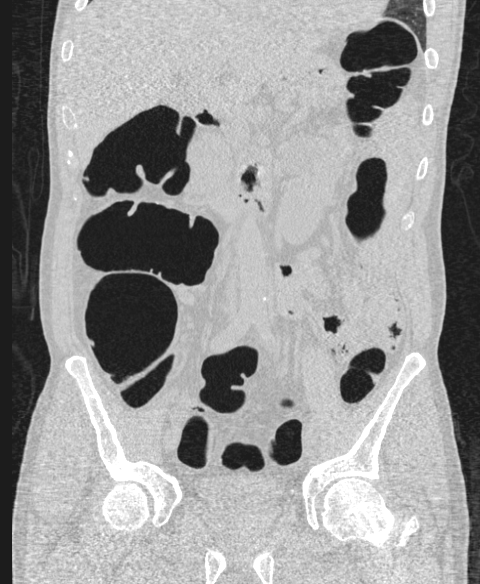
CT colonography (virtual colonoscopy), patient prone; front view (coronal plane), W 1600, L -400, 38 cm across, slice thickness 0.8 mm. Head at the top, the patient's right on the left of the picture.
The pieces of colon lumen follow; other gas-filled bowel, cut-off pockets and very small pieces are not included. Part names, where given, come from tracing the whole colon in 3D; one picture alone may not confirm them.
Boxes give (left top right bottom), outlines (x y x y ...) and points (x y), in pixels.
13 separate pieces of colon lumen.
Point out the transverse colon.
On the patient's right, (78 201 217 285), 4.8 cm wide, gas only; on the patient's left, (346 158 385 237), 2.6 cm wide, gas-filled, no fluid; on the patient's left, outline (403 68 409 71 408 79 403 85 395 86 401 89 392 105 385 107 371 105 373 109 380 111 377 117 369 121 352 120 347 102 355 96 355 93 347 86 349 80 359 76 371 78 372 73), 2.4 cm wide, gas only; on the patient's left, (355 125 369 135), 0.7 cm wide, gas only.
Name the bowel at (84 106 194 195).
Right colic (hepatic) flexure, 4.1 cm wide, gas only.
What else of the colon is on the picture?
Cecum-ascending junction, on the patient's right, (86 274 176 382), 6.8 cm wide, no fluid.
Cecum, on the patient's right, outline (170 356 172 356 170 367 164 376 161 386 140 406 134 407 128 404 124 400 121 392 144 378), 1.7 cm wide, no fluid.
Sigmoid colon, on the patient's right, (178 417 207 467), 2.0 cm wide, gas only.
Sigmoid colon near the rectum, near the midline, (200 346 256 412), 2.5 cm wide, gas-filled, no fluid.
Sigmoid colon, near the midline, (222 444 263 469), 1.8 cm wide, gas-filled, no fluid.
Sigmoid colon, on the patient's left, (272 420 300 464), 2.0 cm wide, gas-filled, no fluid.
Splenic flexure, on the patient's left, (341 22 416 71), 3.2 cm wide, gas-filled, no fluid.
Sigmoid-descending junction, on the patient's left, outline (372 348 383 352 383 368 379 372 365 369 364 371 371 379 372 387 361 399 354 402 345 401 341 393 342 377 350 369 355 368 351 365 351 362 358 354), 2.2 cm wide, gas-filled, no fluid.